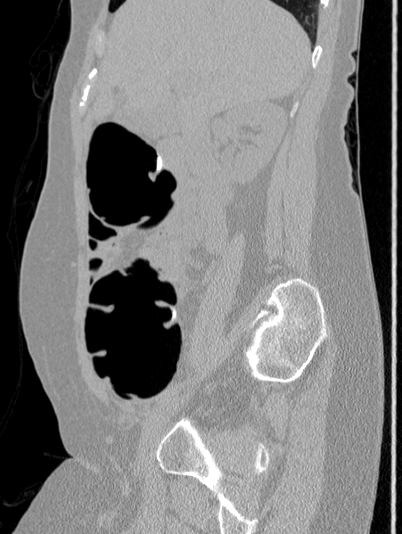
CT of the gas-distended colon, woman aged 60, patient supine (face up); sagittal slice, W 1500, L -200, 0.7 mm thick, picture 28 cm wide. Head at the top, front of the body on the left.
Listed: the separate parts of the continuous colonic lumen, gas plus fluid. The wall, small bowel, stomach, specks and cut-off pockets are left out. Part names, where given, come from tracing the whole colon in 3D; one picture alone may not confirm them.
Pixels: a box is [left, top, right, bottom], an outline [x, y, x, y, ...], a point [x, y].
The plane lies 6 cm right of the midline. Colon lumen: 2 pieces.
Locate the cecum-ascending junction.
[85, 260, 180, 398], 4.9 cm wide, gas, with bright residue at its wall.
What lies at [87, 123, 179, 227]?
Hepatic flexure running into the ascending colon, 4.3 cm wide, gas-filled; some tagged residue lies along the wall.